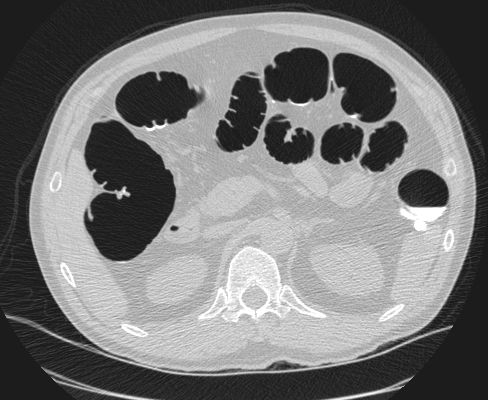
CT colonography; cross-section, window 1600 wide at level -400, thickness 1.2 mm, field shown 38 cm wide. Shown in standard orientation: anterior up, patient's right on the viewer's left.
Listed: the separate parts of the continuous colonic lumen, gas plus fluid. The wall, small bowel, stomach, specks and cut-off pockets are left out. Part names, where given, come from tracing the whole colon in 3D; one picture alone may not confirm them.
Boxes give (left top right bottom), outlines (x y x y ...) and points (x y), in pixels.
Position: supine (face up), as the fluid layers on the back side.
Level: about 14 cm above the top of the iliac crests. 5 separate pieces of colon lumen.
1. Transverse colon running into the right colic (hepatic) flexure, on the patient's right: (85 121 174 260); 4.6 cm wide; gas-filled, no fluid.
2. Transverse colon, on the patient's right: (116 72 200 131); 3.9 cm wide; about 5% fluid, tagged (280 HU), fluid at (141 120 167 131).
3. Transverse colon, on the patient's left: (265 48 327 102); 3.9 cm wide; gas, with bright residue at its wall.
4. Transverse colon, on the patient's left: (333 53 395 121); 3.4 cm wide; gas only.
5. Descending colon, on the patient's left: (399 170 447 230); 3.2 cm wide; about 30% fluid, tagged bright, near 1140 HU, up to 20 mm deep, fluid at (404 205 445 230).